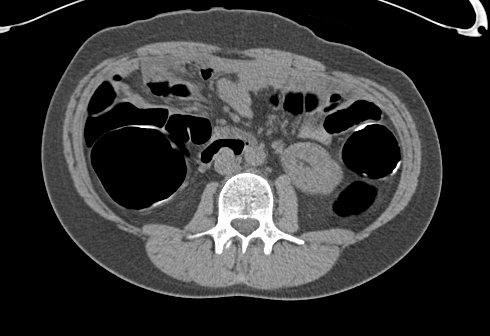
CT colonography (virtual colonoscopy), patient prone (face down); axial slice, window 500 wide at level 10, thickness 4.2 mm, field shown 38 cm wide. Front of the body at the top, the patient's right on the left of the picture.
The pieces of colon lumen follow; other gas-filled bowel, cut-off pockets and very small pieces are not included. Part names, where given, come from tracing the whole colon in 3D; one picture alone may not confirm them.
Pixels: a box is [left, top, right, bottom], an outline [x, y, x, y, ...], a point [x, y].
Level: about 6 cm above the iliac crests. Colon lumen: 4 pieces.
1. Ascending colon, on the patient's right: [92, 128, 185, 207]; 5.9 cm wide; gas, with bright residue at its wall.
2. Transverse colon, on the patient's left: [290, 96, 301, 110]; 0.7 cm wide; no fluid.
3. Descending colon, on the patient's left: [338, 184, 372, 211]; 1.9 cm wide; no fluid.
4. Descending colon, on the patient's left: [344, 125, 398, 176]; 3.5 cm wide; gas, with bright residue at its wall.